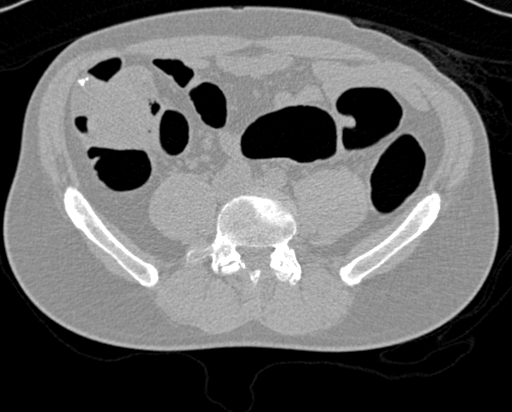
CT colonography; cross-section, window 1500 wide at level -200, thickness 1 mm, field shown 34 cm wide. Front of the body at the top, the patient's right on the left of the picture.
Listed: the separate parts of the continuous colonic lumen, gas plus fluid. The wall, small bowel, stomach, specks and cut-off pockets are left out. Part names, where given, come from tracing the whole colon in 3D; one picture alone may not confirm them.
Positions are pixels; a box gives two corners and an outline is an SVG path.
Position: prone (face down), as the fluid layers on the anterior side.
The slice lies about 1 cm below the top of the iliac crests. Colon lumen: 5 pieces.
1. Cecum, on the patient's right: x1=76 y1=117 x2=86 y2=131; 0.6 cm wide; filled with gas.
2. Cecum, on the patient's right: outline M116 114L142 147L150 167L145 181L131 189L118 190L107 185L95 168L100 156L90 157L88 154L91 148L98 147L94 143L112 125Z; 3.2 cm wide; about 30% fluid, untagged (50 HU), up to 25 mm deep, fluid at x1=94 y1=114 x2=142 y2=150.
3. Sigmoid colon, near the midline: x1=241 y1=106 x2=335 y2=161; 3.6 cm wide; no fluid.
4. Sigmoid colon, on the patient's left: x1=337 y1=88 x2=401 y2=148; 3.0 cm wide; gas-filled, no fluid.
5. Junction of the sigmoid and descending colon, on the patient's left: x1=371 y1=135 x2=424 y2=211; 3.0 cm wide; gas-filled, no fluid.